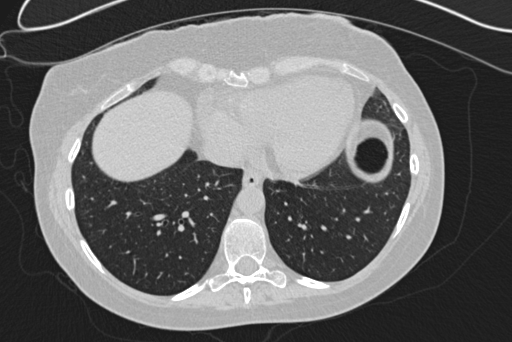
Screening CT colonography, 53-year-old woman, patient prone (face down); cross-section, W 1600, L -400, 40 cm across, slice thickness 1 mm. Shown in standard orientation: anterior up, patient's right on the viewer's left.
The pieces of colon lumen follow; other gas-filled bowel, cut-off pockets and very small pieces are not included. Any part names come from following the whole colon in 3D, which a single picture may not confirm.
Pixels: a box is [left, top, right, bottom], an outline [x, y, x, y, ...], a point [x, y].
Level: about 21 cm above the top of the iliac crests. One piece of colon lumen.
| Part | Side | Place | Width | Content |
| --- | --- | --- | --- | --- |
| splenic flexure | on the patient's left | [355, 138, 386, 172] | 2.3 cm | gas only |